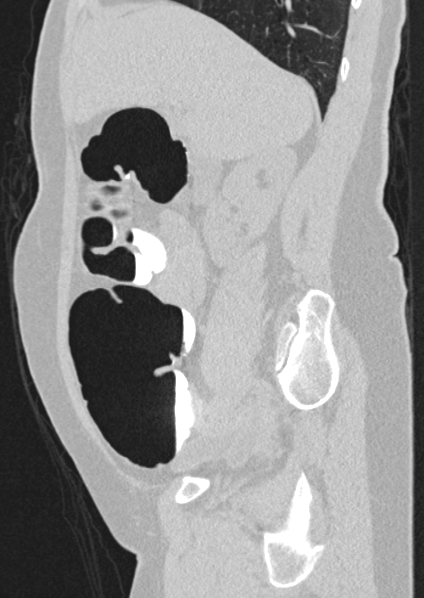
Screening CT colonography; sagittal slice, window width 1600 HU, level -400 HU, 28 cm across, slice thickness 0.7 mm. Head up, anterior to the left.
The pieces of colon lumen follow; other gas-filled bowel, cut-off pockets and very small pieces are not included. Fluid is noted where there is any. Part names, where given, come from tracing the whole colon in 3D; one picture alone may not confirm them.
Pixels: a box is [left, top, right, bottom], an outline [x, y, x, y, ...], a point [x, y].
Patient supine (lying on the back): fluid settles along the posterior wall.
The plane lies 5 cm right of the midline. The open lumen of the colon shows in 3 places.
1. Cecum near the ascending colon: [69, 286, 195, 467]; 5.8 cm wide; fluid fills about 10%, tagged (1890 HU), up to 14 mm deep, fluid at [180, 309, 195, 350] and [173, 371, 193, 451].
2. Right colic (hepatic) flexure running into the ascending colon: outline [130, 108, 150, 109, 158, 114, 167, 125, 171, 140, 181, 143, 185, 159, 189, 160, 185, 165, 185, 183, 168, 201, 155, 201, 135, 171, 129, 169, 125, 173, 118, 163, 112, 168, 119, 180, 96, 180, 85, 173, 81, 157, 92, 137, 102, 133, 111, 115]; 4.1 cm wide.
3. Transverse colon: outline [92, 218, 109, 222, 111, 240, 104, 246, 89, 247, 91, 253, 107, 255, 119, 247, 130, 253, 140, 252, 137, 245, 127, 240, 133, 230, 139, 230, 160, 242, 166, 253, 163, 268, 146, 283, 92, 272, 83, 257, 85, 242, 82, 235, 83, 225]; 2.1 cm wide; about 40% fluid, tagged (970 HU), up to 23 mm deep, fluid at [132, 230, 166, 283].